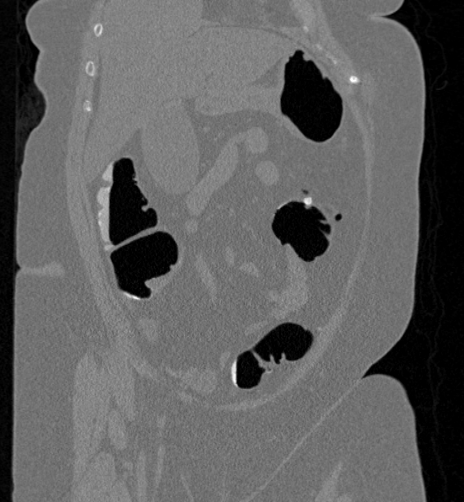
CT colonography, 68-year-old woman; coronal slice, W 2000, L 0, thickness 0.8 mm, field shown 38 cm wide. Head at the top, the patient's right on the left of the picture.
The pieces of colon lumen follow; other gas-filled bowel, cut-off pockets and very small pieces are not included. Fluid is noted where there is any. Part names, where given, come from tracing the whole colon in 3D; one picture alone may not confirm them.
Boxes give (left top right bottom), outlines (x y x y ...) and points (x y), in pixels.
Position: in right lateral decubitus, as the fluid layers on the right side.
Colon lumen: 5 pieces.
1. Cecum near the ascending colon, on the patient's right: outline (121 159 131 161 131 179 141 193 141 200 146 199 140 209 143 212 150 208 154 210 156 222 114 244 108 236 108 240 102 238 98 213 103 205 97 196 100 188 111 185 109 180 102 177 108 165 111 162 113 172 116 162); 3.4 cm wide; 20% of it is fluid, tagged bright, near 340 HU, up to 14 mm deep, fluid at (97 165 113 240).
2. Cecum, on the patient's right: outline (158 231 169 235 174 241 176 260 168 266 169 270 145 279 143 283 149 290 148 296 137 296 121 288 111 255 120 247); 3.4 cm wide; gas, with bright residue at its wall.
3. Sigmoid colon, near the midline: (231 351 263 387); 2.3 cm wide; about 10% fluid, contrast-tagged, about 740 HU, up to 5 mm deep, fluid at (231 365 236 385).
4. Sigmoid colon, on the patient's left: (254 324 311 362); 2.4 cm wide.
5. Transverse colon, on the patient's left: (272 202 329 260); 3.1 cm wide; gas-filled; some tagged residue lies along the wall.